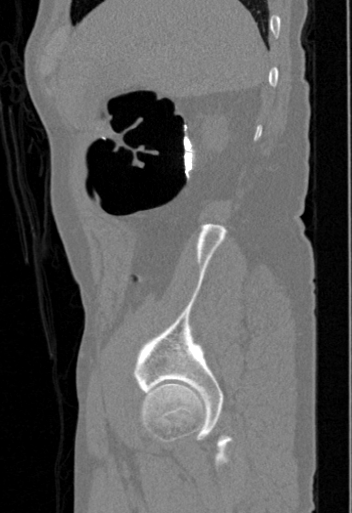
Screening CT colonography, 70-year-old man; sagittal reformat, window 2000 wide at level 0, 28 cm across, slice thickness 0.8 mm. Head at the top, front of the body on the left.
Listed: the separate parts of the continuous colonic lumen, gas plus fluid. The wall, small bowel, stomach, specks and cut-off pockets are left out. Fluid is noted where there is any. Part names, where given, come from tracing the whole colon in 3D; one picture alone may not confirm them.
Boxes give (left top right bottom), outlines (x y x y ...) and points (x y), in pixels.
The fluid lies against the posterior wall of the bowel, so the patient is supine (lying on the back).
The plane lies 9 cm right of the midline. Colon lumen: one piece.
1. Hepatic flexure running into the ascending colon: (86 91 192 214); 3.8 cm wide; 5% of it is fluid, contrast-tagged, about 1530 HU, up to 9 mm deep, fluid at (181 124 192 178).